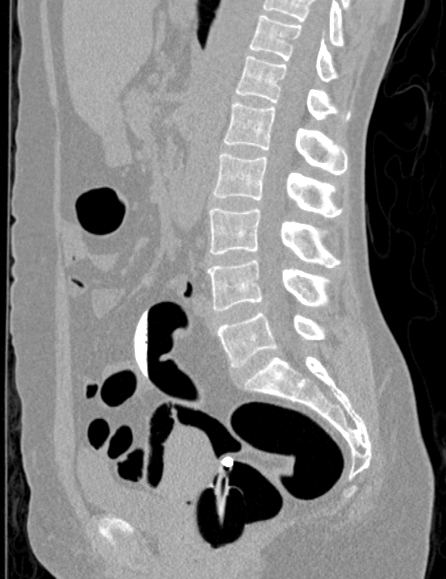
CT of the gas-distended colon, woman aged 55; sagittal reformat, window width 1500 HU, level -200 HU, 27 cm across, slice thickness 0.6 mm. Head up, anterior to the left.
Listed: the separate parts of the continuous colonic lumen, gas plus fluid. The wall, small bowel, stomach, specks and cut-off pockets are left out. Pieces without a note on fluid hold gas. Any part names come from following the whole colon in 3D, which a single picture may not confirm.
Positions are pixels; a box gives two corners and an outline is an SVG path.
Patient prone (face down): fluid settles along the front wall.
The plane lies in the midline. Colon lumen: 4 pieces.
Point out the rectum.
Outline M234 462L245 463L266 479L278 492L281 506L270 518L245 522L236 539L213 546L200 531L198 504L203 492L212 488L216 519L223 527L231 488L244 494L240 487L229 485Z, 2.3 cm wide, gas-filled; some tagged residue lies along the wall; rectum near the sigmoid colon, outline M256 402L306 416L340 450L341 472L324 493L306 499L295 497L282 478L293 476L296 456L255 447L234 430V412L243 404Z, 2.9 cm wide.
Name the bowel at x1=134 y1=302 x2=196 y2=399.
Sigmoid colon, 2.2 cm wide, about 20% fluid, contrast-tagged, about 990 HU, up to 9 mm deep, fluid at x1=134 y1=312 x2=148 y2=378.
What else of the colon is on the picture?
Transverse colon, x1=76 y1=188 x2=124 y2=234, 2.6 cm wide.